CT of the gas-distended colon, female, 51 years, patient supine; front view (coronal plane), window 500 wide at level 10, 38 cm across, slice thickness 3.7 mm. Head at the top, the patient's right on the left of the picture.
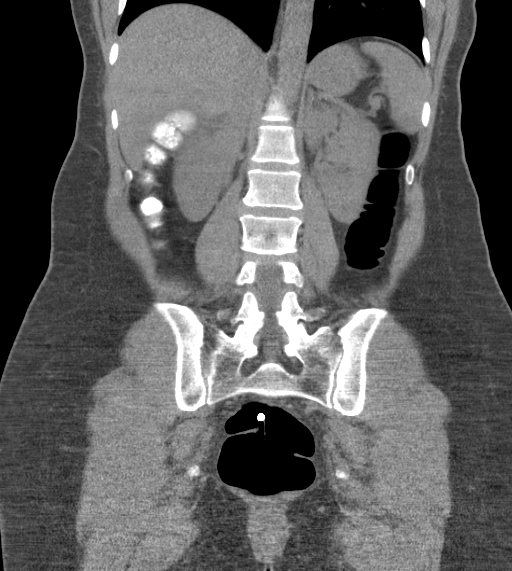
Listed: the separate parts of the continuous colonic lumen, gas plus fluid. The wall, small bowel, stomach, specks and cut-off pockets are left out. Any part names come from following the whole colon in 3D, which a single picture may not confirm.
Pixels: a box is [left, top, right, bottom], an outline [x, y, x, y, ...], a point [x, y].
The open lumen of the colon shows in 7 places.
| Part | Side | Place | Width | Content |
| --- | --- | --- | --- | --- |
| ascending colon | on the patient's right | [142, 198, 161, 216] | 1.2 cm | filled with fluid, tagged (1240 HU) |
| ascending colon near the hepatic flexure | on the patient's right | [150, 147, 164, 162] | 0.8 cm | fluid-filled, almost no gas, contrast-tagged, about 300 HU |
| hepatic flexure running into the ascending colon | on the patient's right | outline [177, 112, 190, 114, 193, 122, 191, 126, 182, 131, 181, 138, 176, 146, 172, 148, 160, 146, 152, 138, 151, 130, 157, 123, 164, 121, 166, 117] | 2.0 cm | filled with fluid, tagged bright, near 220 HU |
| rectum near the sigmoid colon | across the midline | [219, 405, 313, 492] | 3.5 cm | gas-filled; some tagged residue lies along the wall |
| descending colon | on the patient's left | [346, 206, 391, 266] | 2.4 cm | gas only |
| descending colon | on the patient's left | [369, 171, 395, 204] | 1.8 cm | gas-filled, no fluid |
| descending colon | on the patient's left | [381, 135, 406, 166] | 1.6 cm | filled with gas |